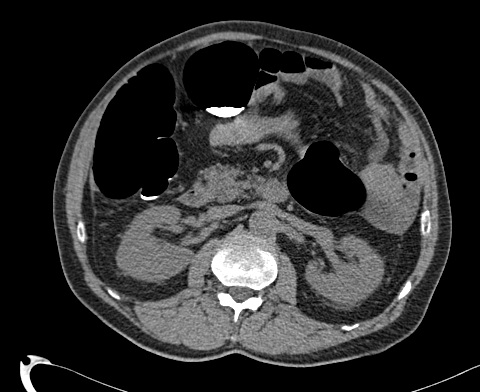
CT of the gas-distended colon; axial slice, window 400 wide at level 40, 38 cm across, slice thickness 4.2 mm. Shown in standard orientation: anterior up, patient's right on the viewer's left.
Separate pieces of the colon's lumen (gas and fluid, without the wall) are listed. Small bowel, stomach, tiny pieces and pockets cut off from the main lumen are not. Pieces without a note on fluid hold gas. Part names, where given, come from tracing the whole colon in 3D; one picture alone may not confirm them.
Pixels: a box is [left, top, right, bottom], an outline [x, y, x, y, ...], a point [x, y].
Position: supine, as the fluid layers on the back side.
The slice lies about 7 cm above the top of the iliac crests. Colon lumen: 3 pieces.
1. Loop of colon, on the patient's right: [95, 66, 177, 196]; 5.1 cm wide; gas, with bright residue at its wall.
2. Loop of colon, near the midline: [185, 42, 257, 116]; 5.1 cm wide; about 5% fluid, contrast-tagged, about 2680 HU, up to 9 mm deep, fluid at [207, 106, 241, 116].
3. Loop of colon, on the patient's left: [288, 142, 362, 214]; 4.3 cm wide.